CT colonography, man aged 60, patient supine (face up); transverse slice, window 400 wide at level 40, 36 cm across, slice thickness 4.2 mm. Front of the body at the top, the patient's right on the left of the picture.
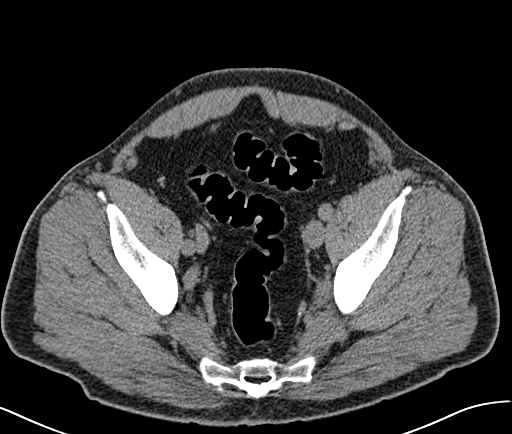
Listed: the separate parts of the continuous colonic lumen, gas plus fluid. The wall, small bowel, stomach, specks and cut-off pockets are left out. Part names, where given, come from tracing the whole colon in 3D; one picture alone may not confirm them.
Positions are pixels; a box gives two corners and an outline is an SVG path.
Level: about 10 cm below the iliac crests. The open lumen of the colon shows in 3 places.
| Part | Side | Place | Width | Content |
| --- | --- | --- | --- | --- |
| colonic loop | near the midline | outline M213 175L225 179L232 189L225 196L227 200H231L237 193L243 196L241 206L244 210L247 209L249 200L259 195L276 204L282 214L281 226L273 232L263 234L258 227L264 219L260 213H256L249 223L232 224L234 217L232 213L221 221L208 208L214 195L209 193L202 199L196 188L204 186Z | 1.4 cm | no fluid |
| colonic loop | near the midline | outline M271 241H275L279 246V261L268 272L263 271L260 274L263 280L259 282L266 293L267 305L262 320L271 327V333L245 341L234 324V290L239 283L237 265L249 253H260L270 259L273 253L264 244Z | 2.4 cm | no fluid |
| colonic loop | near the midline | outline M241 135H246L249 142L259 141L263 144L253 155L256 160L268 152L271 155L269 166L274 169L277 160L282 159L287 164L286 173L289 177L297 173L299 168L292 162L298 159V155L289 153L287 141L297 135L306 138L315 144V149L320 155L319 158L311 159L313 164L320 167V175L311 177L310 184L303 188L292 184L282 188L272 182L268 175L254 179L250 175V164L242 168L236 163V145Z | 1.4 cm | gas only |